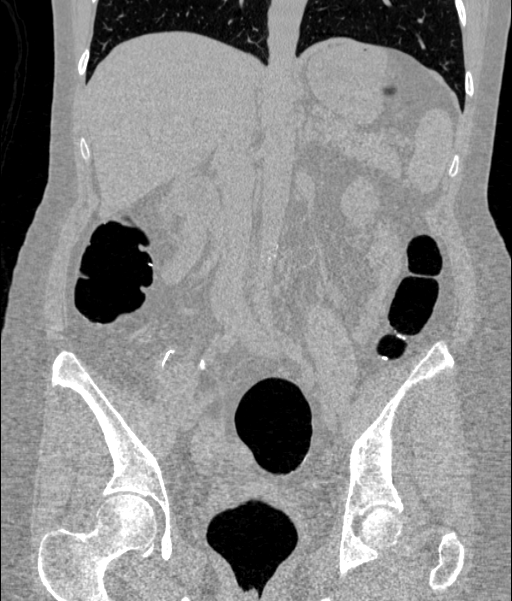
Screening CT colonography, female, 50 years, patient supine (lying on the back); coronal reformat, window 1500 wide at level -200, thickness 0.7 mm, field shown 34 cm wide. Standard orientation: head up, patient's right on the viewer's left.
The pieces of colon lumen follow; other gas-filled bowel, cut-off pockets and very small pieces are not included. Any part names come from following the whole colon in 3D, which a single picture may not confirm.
Boxes give (left top right bottom), outlines (x y x y ...) and points (x y), in pixels.
The open lumen of the colon shows in 6 places.
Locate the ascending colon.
On the patient's right, (75 222 151 322), 3.8 cm wide, gas only.
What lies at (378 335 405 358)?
Sigmoid-descending junction, 1.4 cm wide, gas-filled; some tagged residue lies along the wall.
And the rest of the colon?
Rectum, near the midline, outline (249 501 264 503 283 513 296 532 294 547 262 584 260 594 253 584 248 589 240 586 232 566 207 539 209 525 217 515), 4.6 cm wide, filled with gas.
Sigmoid colon, near the midline, (235 378 311 472), 4.9 cm wide, no fluid.
Descending colon, on the patient's left, (389 277 437 334), 2.6 cm wide, gas only.
Descending colon, on the patient's left, (407 235 441 275), 2.1 cm wide, gas only.